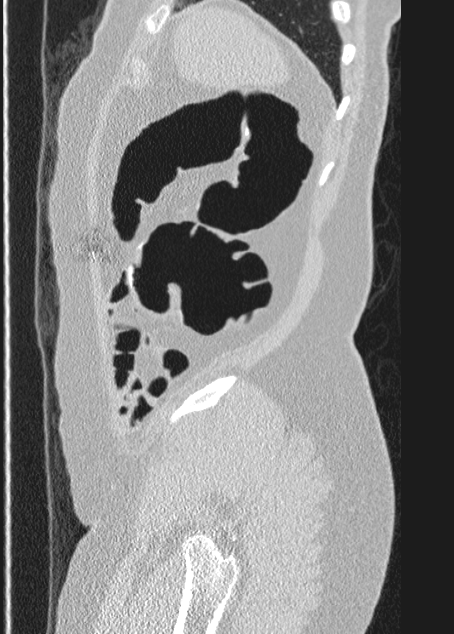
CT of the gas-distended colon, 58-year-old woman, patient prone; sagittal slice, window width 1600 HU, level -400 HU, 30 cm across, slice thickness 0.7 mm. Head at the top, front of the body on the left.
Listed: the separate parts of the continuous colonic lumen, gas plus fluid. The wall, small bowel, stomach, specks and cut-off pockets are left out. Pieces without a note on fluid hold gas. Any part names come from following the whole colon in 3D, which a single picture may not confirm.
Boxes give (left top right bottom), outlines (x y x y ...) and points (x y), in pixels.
The plane lies 11 cm right of the midline. Colon lumen: 2 pieces.
1. Colon: outline (232 92 238 92 244 101 251 95 271 95 297 112 295 134 312 157 294 198 270 221 244 232 231 233 200 220 203 195 211 185 224 181 234 189 239 186 239 166 250 158 245 149 252 135 244 109 239 142 229 157 185 169 178 165 172 180 162 185 154 200 133 200 140 205 138 222 130 239 121 238 112 202 128 145 149 125 184 105 216 101); 4.0 cm wide.
2. Colon: outline (183 222 193 223 190 238 202 227 225 244 234 240 244 242 246 249 231 253 233 261 246 253 261 259 266 277 243 280 241 285 250 290 268 282 270 294 264 306 237 318 230 315 221 328 202 334 185 323 182 289 176 281 166 284 168 306 164 311 154 311 142 303 136 287 128 280 128 269 141 267 139 247 148 243 160 225); 4.0 cm wide; under 5% fluid, tagged (420 HU), up to 5 mm deep, fluid at (128 267 134 286).